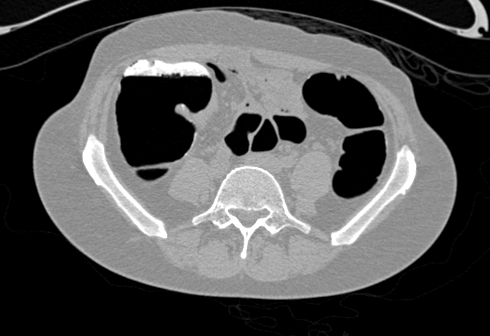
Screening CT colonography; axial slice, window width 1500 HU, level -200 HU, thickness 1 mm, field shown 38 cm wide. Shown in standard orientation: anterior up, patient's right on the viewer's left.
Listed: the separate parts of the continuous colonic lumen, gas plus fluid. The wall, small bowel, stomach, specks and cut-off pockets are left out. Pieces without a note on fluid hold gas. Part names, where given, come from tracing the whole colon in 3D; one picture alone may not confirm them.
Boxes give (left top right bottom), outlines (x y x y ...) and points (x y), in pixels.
Patient prone (lying on the front): fluid settles along the front wall.
Height: about 1 cm below the top of the iliac crests. 4 separate pieces of colon lumen.
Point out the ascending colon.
On the patient's right, (138 169 166 179), 0.7 cm wide.
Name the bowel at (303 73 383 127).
Sigmoid colon near the descending colon, 3.2 cm wide.
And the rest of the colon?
Cecum near the ascending colon, on the patient's right, (116 60 211 166), 4.8 cm wide, 15% of it is fluid, tagged (580 HU), up to 14 mm deep, fluid at (123 60 208 77).
Sigmoid-descending junction, on the patient's left, (333 130 385 197), 3.1 cm wide.